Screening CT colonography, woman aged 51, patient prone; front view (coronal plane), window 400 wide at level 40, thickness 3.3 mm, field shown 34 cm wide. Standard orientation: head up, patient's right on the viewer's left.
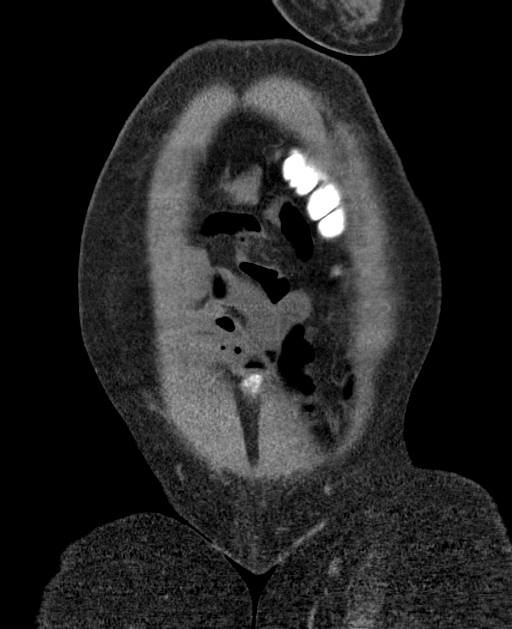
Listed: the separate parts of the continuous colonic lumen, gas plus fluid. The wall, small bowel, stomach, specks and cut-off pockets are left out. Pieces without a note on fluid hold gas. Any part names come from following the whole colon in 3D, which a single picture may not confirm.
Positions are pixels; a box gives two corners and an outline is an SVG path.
Colon lumen: 2 pieces.
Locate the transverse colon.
Near the midline, outline M292 156H299L304 167L312 170V172L318 176L314 186L307 192H300L298 187L292 184V180L285 175V165L288 159Z, 1.4 cm wide, fluid-filled, almost no gas, tagged bright, near 610 HU; on the patient's left, x1=309 y1=187 x2=342 y2=235, 1.6 cm wide, filled with fluid, tagged (620 HU).